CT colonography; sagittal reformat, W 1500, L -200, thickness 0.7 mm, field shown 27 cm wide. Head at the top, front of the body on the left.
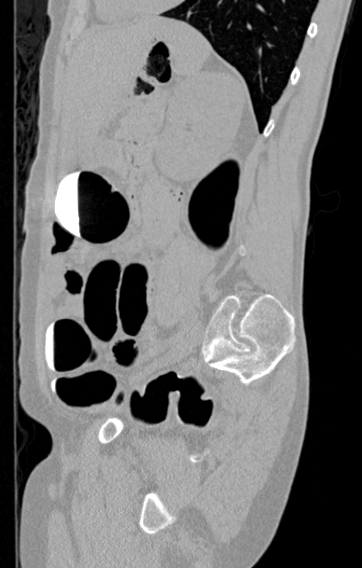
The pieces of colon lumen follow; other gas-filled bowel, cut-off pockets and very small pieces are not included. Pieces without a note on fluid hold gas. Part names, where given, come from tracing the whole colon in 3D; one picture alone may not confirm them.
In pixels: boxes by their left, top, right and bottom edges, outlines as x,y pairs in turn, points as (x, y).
Patient prone: fluid settles along the anterior wall.
The plane lies 5 cm left of the midline. 5 separate pieces of colon lumen.
1. Sigmoid colon: (l=46, t=319, r=90, b=370); 3.2 cm wide; 20% of it is fluid, contrast-tagged, about 710 HU, up to 7 mm deep, fluid at (l=46, t=324, r=54, b=367).
2. Sigmoid colon: (l=49, t=371, r=115, b=405); 2.3 cm wide; fluid fills about 5%, contrast-tagged, about 560 HU, up to 6 mm deep, fluid at (l=49, t=378, r=56, b=390).
3. Transverse colon: (l=54, t=171, r=128, b=243); 4.4 cm wide; 35% of it is fluid, tagged bright, near 1800 HU, up to 21 mm deep, fluid at (l=54, t=172, r=81, b=234).
4. Sigmoid colon: outline (170,372,175,373,179,379,194,379,203,390,199,398,211,402,211,412,204,425,188,423,182,419,178,405,181,397,179,389,168,391,165,416,156,423,150,423,132,413,133,392,136,391,142,398,152,380); 2.1 cm wide; gas, with bright residue at its wall.
5. Descending colon: (l=189, t=161, r=238, b=246); 3.2 cm wide.